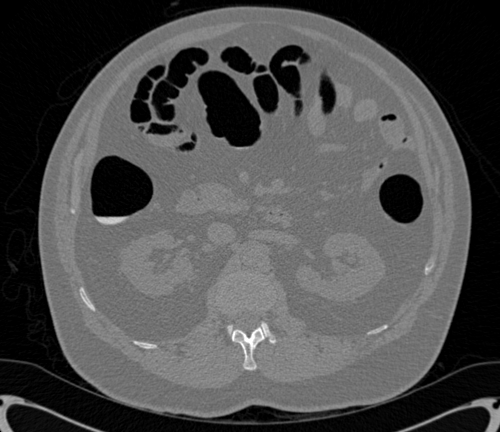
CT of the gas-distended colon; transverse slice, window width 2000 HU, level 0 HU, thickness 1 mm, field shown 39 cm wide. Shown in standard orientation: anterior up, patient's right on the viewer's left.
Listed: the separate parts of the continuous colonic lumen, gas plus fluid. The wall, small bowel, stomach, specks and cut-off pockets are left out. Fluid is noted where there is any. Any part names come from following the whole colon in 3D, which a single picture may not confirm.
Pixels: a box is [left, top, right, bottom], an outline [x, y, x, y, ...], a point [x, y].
Position: supine (lying on the back), as the fluid layers on the posterior side.
Level: about 8 cm above the top of the iliac crests. The open lumen of the colon shows in 3 places.
1. Ascending colon near the right colic (hepatic) flexure, on the patient's right: [91, 156, 152, 223]; 4.3 cm wide; fluid fills about 5%, contrast-tagged, about 520 HU, up to 7 mm deep, fluid at [96, 215, 127, 223].
2. Transverse colon, near the midline: outline [210, 71, 228, 76, 258, 115, 259, 135, 247, 148, 237, 149, 224, 135, 217, 136, 212, 131, 207, 120, 208, 106, 198, 85, 202, 74]; 3.5 cm wide.
3. Descending colon, on the patient's left: [380, 175, 422, 222]; 3.2 cm wide.